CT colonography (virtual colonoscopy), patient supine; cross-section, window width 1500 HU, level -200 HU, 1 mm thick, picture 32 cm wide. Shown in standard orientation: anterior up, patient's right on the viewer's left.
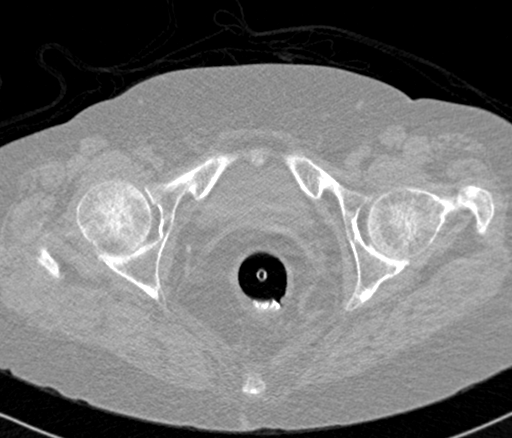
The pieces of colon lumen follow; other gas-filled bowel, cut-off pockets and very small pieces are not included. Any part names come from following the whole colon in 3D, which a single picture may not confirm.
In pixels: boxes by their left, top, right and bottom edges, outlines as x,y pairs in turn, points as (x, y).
Level: about 14 cm below the top of the iliac crests. Colon lumen: one piece.
1. Rectum, near the midline: (l=239, t=254, r=285, b=301); 2.7 cm wide; gas-filled, no fluid.